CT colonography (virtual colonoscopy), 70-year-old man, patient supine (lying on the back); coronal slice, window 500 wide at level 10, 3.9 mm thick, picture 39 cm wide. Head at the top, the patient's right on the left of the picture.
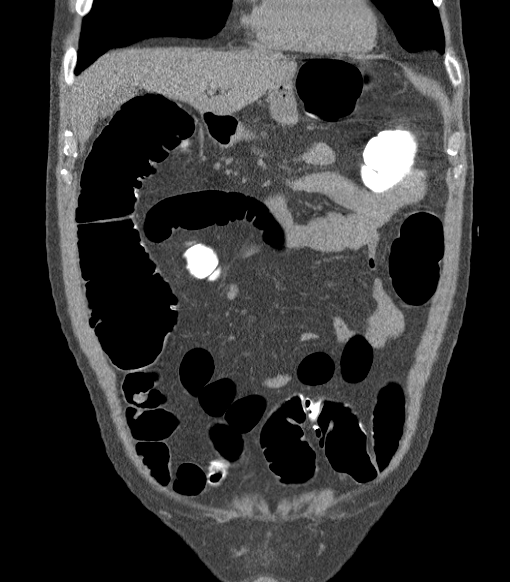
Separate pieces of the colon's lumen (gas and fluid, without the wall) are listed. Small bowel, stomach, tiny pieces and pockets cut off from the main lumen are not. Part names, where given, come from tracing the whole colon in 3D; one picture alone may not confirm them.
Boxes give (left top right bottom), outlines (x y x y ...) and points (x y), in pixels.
10 separate pieces of colon lumen.
1. Right colic (hepatic) flexure running into the ascending colon, on the patient's right: outline (147 96 162 97 174 104 191 119 191 133 183 138 176 132 173 138 177 144 170 149 162 142 159 145 166 154 163 158 147 158 149 173 136 176 140 185 131 186 130 211 78 221 80 195 85 191 82 176 95 142 116 114 123 111 123 105 136 97 148 102); 4.2 cm wide; gas, with bright residue at its wall.
2. Cecum near the ascending colon, on the patient's right: (79 222 175 367); 5.3 cm wide; no fluid.
3. Transverse colon, on the patient's right: (186 245 216 276); 2.2 cm wide; filled with fluid, contrast-tagged, about 1040 HU.
4. Sigmoid colon, on the patient's right: (214 428 239 458); 1.7 cm wide; gas only.
5. Sigmoid colon, near the midline: outline (295 398 301 407 304 407 303 419 297 421 289 416 284 416 283 419 300 429 302 434 297 439 306 443 313 453 310 475 297 481 285 480 271 468 274 461 266 456 268 446 262 445 263 430 268 422); 3.0 cm wide; almost all gas.
6. Transverse colon, on the patient's left: (297 61 361 117); 3.8 cm wide; gas only.
7. Sigmoid colon, on the patient's left: outline (316 400 322 400 324 406 326 403 332 404 335 410 336 407 344 408 353 417 364 435 363 450 375 475 359 481 350 472 333 466 326 453 326 446 327 438 333 433 336 425 335 410 332 410 324 431 318 421 324 406 315 418 309 415 311 403); 2.9 cm wide; fluid fills about 5%, tagged (1030 HU), fluid at (309 401 323 416).
8. Transverse colon, on the patient's left: (363 131 413 188); 3.1 cm wide; fluid-filled, almost no gas, contrast-tagged, about 1350 HU.
9. Sigmoid colon near the descending colon, on the patient's left: (374 388 403 468); 2.1 cm wide; gas only.
10. Descending colon, on the patient's left: (390 213 442 304); 3.6 cm wide; gas-filled, no fluid.